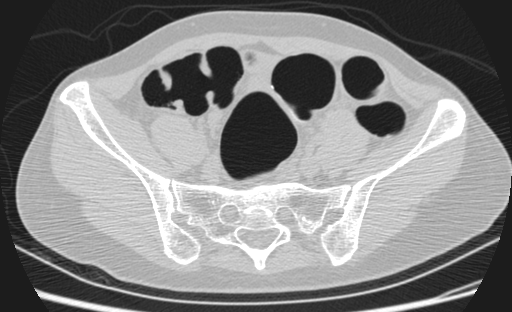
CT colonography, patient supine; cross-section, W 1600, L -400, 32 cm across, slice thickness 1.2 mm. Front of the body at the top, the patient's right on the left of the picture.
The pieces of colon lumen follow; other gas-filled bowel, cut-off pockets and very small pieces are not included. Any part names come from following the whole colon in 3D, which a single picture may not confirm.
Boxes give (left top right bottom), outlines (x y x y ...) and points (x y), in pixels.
The slice lies about 5 cm below the iliac crests. 5 separate pieces of colon lumen.
| Part | Side | Place | Width | Content |
| --- | --- | --- | --- | --- |
| cecum near the ascending colon | on the patient's right | outline (217 47 234 50 242 70 231 88 231 100 225 106 214 102 215 92 212 89 205 92 207 107 199 114 187 112 181 98 170 100 166 106 147 102 142 86 153 71 157 72 164 90 169 91 173 79 164 67 199 54 198 69 210 78 213 74 207 53) | 2.1 cm | gas only |
| sigmoid colon near the rectum | near the midline | (221 92 296 178) | 4.2 cm | gas only |
| sigmoid colon | on the patient's left | (272 54 334 118) | 3.4 cm | no fluid |
| sigmoid colon | on the patient's left | (342 57 383 98) | 2.3 cm | gas-filled, no fluid |
| junction of the sigmoid and descending colon | on the patient's left | (356 102 404 135) | 1.9 cm | filled with gas |